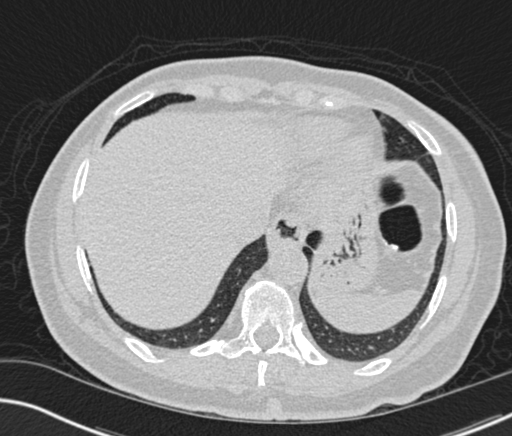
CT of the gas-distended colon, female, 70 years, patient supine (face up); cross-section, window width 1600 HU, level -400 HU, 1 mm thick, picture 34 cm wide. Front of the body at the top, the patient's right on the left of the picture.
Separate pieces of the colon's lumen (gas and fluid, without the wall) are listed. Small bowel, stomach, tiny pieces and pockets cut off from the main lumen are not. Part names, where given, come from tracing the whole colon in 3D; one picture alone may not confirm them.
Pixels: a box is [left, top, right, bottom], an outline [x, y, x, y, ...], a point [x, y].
The slice lies about 20 cm above the top of the iliac crests. The open lumen of the colon shows in 2 places.
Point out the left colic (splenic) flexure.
On the patient's left, [380, 206, 420, 250], 2.4 cm wide, gas-filled, no fluid; on the patient's left, [381, 183, 401, 203], 1.2 cm wide, gas-filled, no fluid.
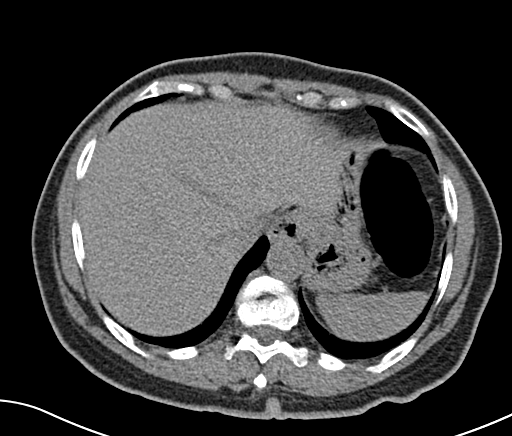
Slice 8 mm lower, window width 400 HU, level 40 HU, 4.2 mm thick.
The open lumen of the colon shows in one place.
1. Left colic (splenic) flexure, on the patient's left: [363, 160, 431, 272]; 4.0 cm wide; filled with gas.
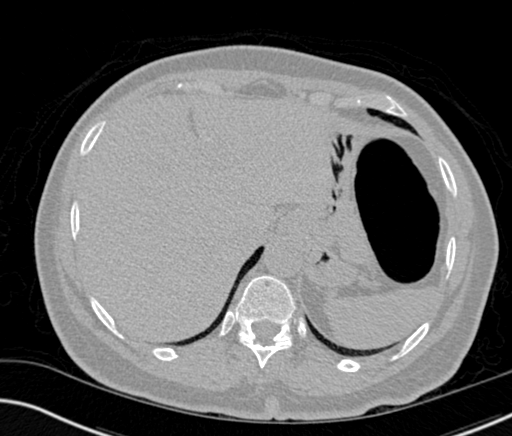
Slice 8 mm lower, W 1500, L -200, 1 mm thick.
One piece of colon lumen.
1. Left colic (splenic) flexure running into the transverse colon, on the patient's left: [355, 139, 438, 282]; 4.9 cm wide; filled with gas.